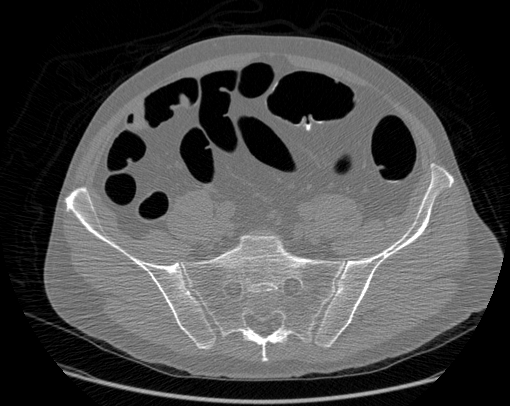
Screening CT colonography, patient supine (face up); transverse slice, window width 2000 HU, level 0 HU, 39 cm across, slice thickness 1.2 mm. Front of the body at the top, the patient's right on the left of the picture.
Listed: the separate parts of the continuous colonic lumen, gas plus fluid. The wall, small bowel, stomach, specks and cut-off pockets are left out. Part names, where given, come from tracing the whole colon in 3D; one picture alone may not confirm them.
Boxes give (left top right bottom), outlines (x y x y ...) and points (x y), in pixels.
Level: about 7 cm below the top of the iliac crests. The open lumen of the colon shows in 2 places.
1. Sigmoid colon, on the patient's left: (267 71 353 123); 3.4 cm wide; gas-filled; some tagged residue lies along the wall.
2. Junction of the sigmoid and descending colon, on the patient's left: (372 116 415 179); 3.2 cm wide; filled with gas.